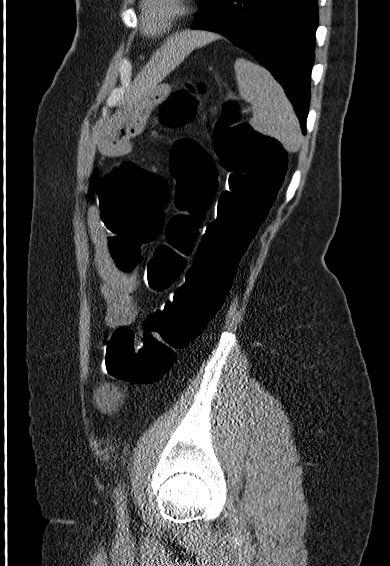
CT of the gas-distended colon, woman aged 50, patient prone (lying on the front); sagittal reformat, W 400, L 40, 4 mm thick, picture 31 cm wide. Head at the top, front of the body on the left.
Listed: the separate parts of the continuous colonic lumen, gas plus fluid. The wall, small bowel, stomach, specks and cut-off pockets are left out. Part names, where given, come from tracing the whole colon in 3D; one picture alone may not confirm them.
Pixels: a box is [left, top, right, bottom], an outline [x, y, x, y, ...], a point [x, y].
The plane lies 8 cm left of the midline. The open lumen of the colon shows in 7 places.
| Part | Place | Width | Content |
| --- | --- | --- | --- |
| transverse colon | [97, 169, 166, 266] | 4.6 cm | no fluid |
| junction of the sigmoid and descending colon | outline [121, 328, 127, 328, 132, 332, 131, 346, 135, 355, 139, 354, 140, 350, 147, 349, 146, 334, 168, 348, 173, 354, 168, 368, 150, 381, 125, 379, 104, 370, 102, 361, 107, 358, 104, 349] | 2.4 cm | a little fluid, tagged bright, near 560 HU, up to 5 mm deep, fluid at [102, 359, 107, 369] |
| descending colon | outline [224, 123, 225, 129, 245, 125, 258, 135, 275, 140, 285, 152, 285, 170, 266, 215, 237, 261, 222, 302, 194, 337, 175, 346, 148, 326, 149, 319, 156, 312, 163, 312, 166, 303, 172, 305, 176, 291, 187, 284, 187, 274, 195, 264, 207, 227, 218, 218, 221, 196, 234, 193, 230, 176, 247, 175, 244, 170, 229, 170, 217, 151, 215, 136] | 3.5 cm | gas, with bright residue at its wall |
| transverse colon | outline [161, 246, 166, 246, 182, 258, 184, 262, 173, 278, 162, 288, 156, 289, 149, 284, 148, 270, 149, 264, 154, 259, 157, 249] | 2.2 cm | gas, with bright residue at its wall |
| splenic flexure running into the transverse colon | [161, 96, 193, 124] | 2.1 cm | filled with gas |
| transverse colon | [167, 216, 196, 251] | 2.2 cm | gas-filled, no fluid |
| transverse colon | [172, 142, 216, 212] | 3.1 cm | gas only |